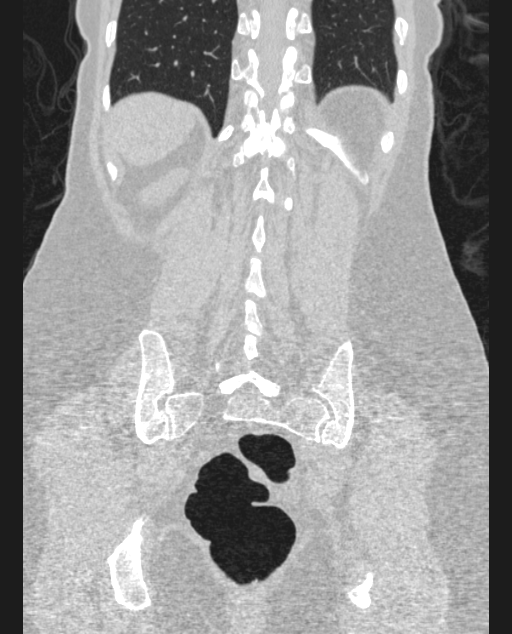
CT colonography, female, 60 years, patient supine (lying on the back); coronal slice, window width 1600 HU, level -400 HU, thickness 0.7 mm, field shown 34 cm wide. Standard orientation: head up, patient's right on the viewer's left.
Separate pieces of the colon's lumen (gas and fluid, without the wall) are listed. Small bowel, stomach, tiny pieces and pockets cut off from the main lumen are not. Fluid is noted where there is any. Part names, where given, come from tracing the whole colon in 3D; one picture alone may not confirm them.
Boxes give (left top right bottom), outlines (x y x y ...) and points (x y), in pixels.
2 separate pieces of colon lumen.
| Part | Side | Place | Width |
| --- | --- | --- | --- |
| rectum | near the midline | outline (223 453 238 459 246 468 247 477 267 490 266 500 253 500 250 505 280 509 294 527 293 542 281 563 263 578 255 576 248 582 237 582 220 568 211 554 212 542 199 534 185 511 189 496 198 491 195 485 200 470) | 4.7 cm |
| rectosigmoid region | near the midline | (239 435 294 481) | 2.4 cm |